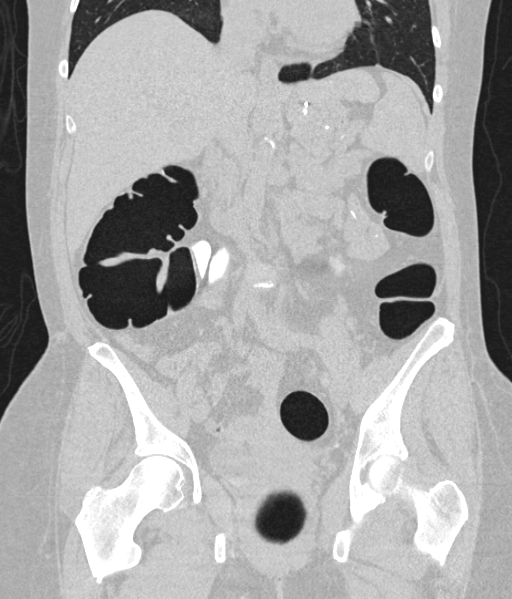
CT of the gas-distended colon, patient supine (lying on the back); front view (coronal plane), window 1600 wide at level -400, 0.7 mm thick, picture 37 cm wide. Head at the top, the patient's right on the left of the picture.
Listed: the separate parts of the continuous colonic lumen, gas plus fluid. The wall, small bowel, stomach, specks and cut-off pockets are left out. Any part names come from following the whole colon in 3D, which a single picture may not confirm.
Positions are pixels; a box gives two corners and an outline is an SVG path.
Colon lumen: 7 pieces.
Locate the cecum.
On the patient's right, outline M222 249H224L228 255L226 265L222 274L211 282L209 277L210 262L213 256Z, 1.1 cm wide, filled with fluid, tagged (760 HU).
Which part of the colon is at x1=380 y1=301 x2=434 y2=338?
Junction of the sigmoid and descending colon, 2.6 cm wide, gas only.
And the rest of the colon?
Ascending colon, on the patient's right, outline M169 166L194 179V224L179 223L183 235L177 240L166 234L173 244L167 250H122L97 264L159 259L155 290L160 293L172 252L187 248L193 269L192 247L205 241L209 254L201 278L184 307L173 311L168 303L165 315L141 327L130 317L125 327H107L90 310L92 293L84 297L80 286L89 241L117 197L144 195L133 189L139 179L158 174L177 183L165 172Z, 3.9 cm wide, 5% of it is fluid, tagged bright, near 840 HU, fluid at x1=192 y1=241 x2=209 y2=290.
Rectum, x1=258 y1=496 x2=303 y2=540, 2.8 cm wide, no fluid.
Sigmoid colon, on the patient's left, x1=281 y1=391 x2=327 y2=440, 3.1 cm wide, no fluid.
Descending colon, on the patient's left, x1=368 y1=158 x2=433 y2=235, 3.3 cm wide, filled with gas.
Descending colon, on the patient's left, x1=375 y1=265 x2=435 y2=297, 2.3 cm wide, filled with gas.